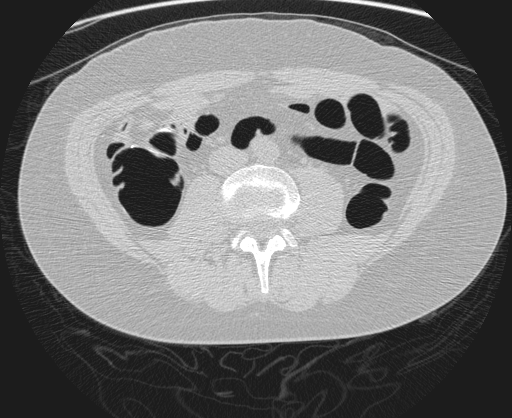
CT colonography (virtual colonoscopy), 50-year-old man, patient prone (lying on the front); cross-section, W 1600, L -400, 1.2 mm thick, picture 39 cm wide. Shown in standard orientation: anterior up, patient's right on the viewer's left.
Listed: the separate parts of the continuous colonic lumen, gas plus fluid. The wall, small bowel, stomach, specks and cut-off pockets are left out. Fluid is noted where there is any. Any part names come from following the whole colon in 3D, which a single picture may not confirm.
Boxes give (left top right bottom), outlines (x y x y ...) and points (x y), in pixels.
The slice lies about 2 cm above the iliac crests. Colon lumen: 3 pieces.
1. Loop of colon, on the patient's right: (113 148 182 225); 3.9 cm wide.
2. Loop of colon, on the patient's right: outline (163 127 170 129 169 135 174 142 173 144 175 149 173 154 169 154 156 147 150 142 151 139 159 134 158 129); 1.3 cm wide; about 15% fluid, tagged (300 HU), up to 5 mm deep, fluid at (158 127 170 133).
3. Loop of colon, on the patient's left: (346 184 390 228); 2.5 cm wide.